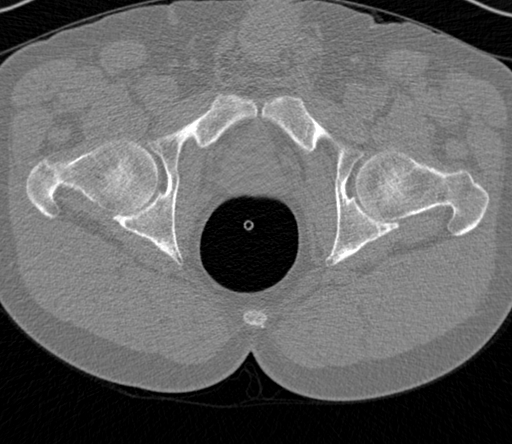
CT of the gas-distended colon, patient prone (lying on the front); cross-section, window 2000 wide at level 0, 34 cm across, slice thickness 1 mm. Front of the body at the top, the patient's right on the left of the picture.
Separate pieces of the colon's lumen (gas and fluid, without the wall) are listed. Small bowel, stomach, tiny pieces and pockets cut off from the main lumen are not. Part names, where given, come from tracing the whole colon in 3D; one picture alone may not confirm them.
Positions are pixels; a box gives two corners and an outline is an SVG path.
Level: about 17 cm below the top of the iliac crests. The open lumen of the colon shows in one place.
Rectum, near the midline, at x1=200 y1=197 x2=297 y2=291: 6.2 cm wide, no fluid.